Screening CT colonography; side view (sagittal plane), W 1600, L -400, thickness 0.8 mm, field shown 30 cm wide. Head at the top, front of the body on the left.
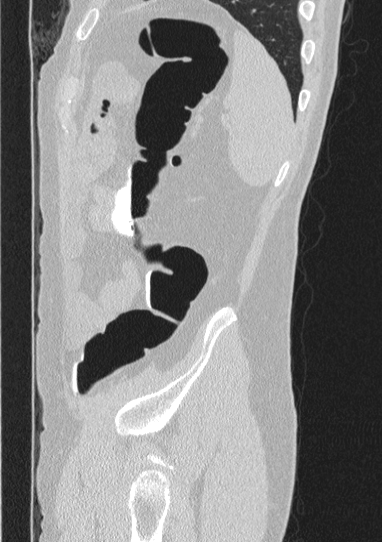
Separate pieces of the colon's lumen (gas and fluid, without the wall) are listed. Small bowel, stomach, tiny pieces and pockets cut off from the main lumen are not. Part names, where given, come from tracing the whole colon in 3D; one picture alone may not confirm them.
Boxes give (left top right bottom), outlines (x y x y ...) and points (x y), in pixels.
The fluid lies against the front wall of the bowel, so the patient is prone (lying on the front).
The plane lies 11 cm left of the midline. 4 separate pieces of colon lumen.
1. Colon: outline (132 310 148 310 176 327 156 345 144 346 143 355 139 358 115 368 83 392 75 391 72 386 73 368 84 361 81 356 87 342 98 334 104 334 111 322); 3.2 cm wide; 5% of it is fluid, tagged bright, near 550 HU, up to 5 mm deep, fluid at (72 364 78 391).
2. Colon: outline (158 18 187 20 211 28 227 61 212 89 202 91 195 106 183 107 190 112 183 122 184 130 165 151 165 163 145 195 145 211 131 218 128 235 113 225 111 214 115 195 127 185 128 170 138 161 148 161 141 153 147 148 136 137 136 118 146 84 165 62 192 60 188 55 170 57 156 51 150 22); 3.7 cm wide; about 10% fluid, tagged (740 HU), up to 17 mm deep, fluid at (111 169 132 235).
3. Colon: (139 29 152 54); 0.7 cm wide; gas-filled, no fluid.
4. Colon: (145 245 207 320); 2.9 cm wide; 5% of it is fluid, contrast-tagged, about 690 HU, up to 5 mm deep, fluid at (146 272 152 307).